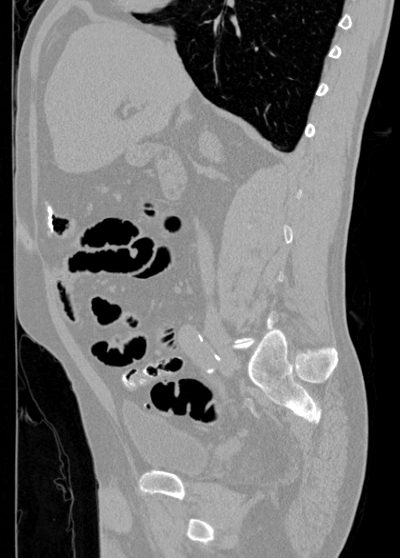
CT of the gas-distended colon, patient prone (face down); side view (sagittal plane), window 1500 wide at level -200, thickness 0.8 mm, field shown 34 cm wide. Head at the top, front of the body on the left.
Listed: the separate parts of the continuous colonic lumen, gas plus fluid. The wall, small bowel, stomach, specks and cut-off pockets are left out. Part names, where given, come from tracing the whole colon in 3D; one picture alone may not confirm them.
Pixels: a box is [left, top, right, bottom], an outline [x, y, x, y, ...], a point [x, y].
The plane lies 4 cm right of the midline. 3 separate pieces of colon lumen.
1. Transverse colon: outline [50, 214, 53, 215, 56, 219, 57, 218, 67, 221, 64, 224, 64, 228, 60, 233, 59, 229, 56, 230, 49, 228, 49, 221, 47, 218]; 1.0 cm wide; 30% of it is fluid, tagged bright, near 800 HU, up to 6 mm deep, fluid at [47, 214, 53, 228].
2. Sigmoid colon: outline [182, 379, 195, 380, 210, 391, 211, 397, 205, 404, 203, 412, 205, 413, 212, 406, 214, 418, 203, 421, 191, 416, 191, 403, 189, 401, 185, 405, 183, 414, 175, 413, 171, 407, 166, 410, 156, 407, 151, 397, 151, 390, 154, 386, 158, 383, 167, 386, 168, 383, 172, 382, 173, 395, 177, 398, 180, 393, 179, 381]; 1.9 cm wide; gas-filled, no fluid.
3. Transverse colon near the hepatic flexure: [165, 217, 179, 230]; 1.0 cm wide; filled with gas.